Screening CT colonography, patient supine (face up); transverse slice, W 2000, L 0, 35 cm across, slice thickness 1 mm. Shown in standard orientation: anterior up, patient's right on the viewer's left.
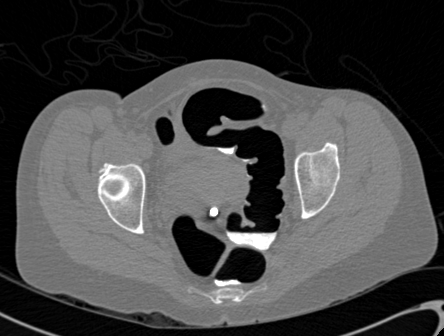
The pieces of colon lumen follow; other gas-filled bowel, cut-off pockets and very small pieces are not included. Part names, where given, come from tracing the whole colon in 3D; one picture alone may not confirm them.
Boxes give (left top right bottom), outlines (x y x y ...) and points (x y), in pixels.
Level: about 10 cm below the top of the iliac crests. Colon lumen: 3 pieces.
| Part | Side | Place | Width | Content |
| --- | --- | --- | --- | --- |
| rectum | near the midline | outline (185 216 191 218 198 230 213 236 224 245 207 275 196 273 188 266 173 235 174 222 177 218) | 2.9 cm | gas only |
| sigmoid colon | across the midline | outline (212 88 250 96 259 102 262 113 247 119 222 114 220 124 210 126 206 136 259 127 280 140 283 174 275 188 281 191 283 205 274 215 278 226 266 249 235 243 227 234 231 214 240 217 241 229 256 226 244 208 251 205 246 198 253 179 247 165 259 159 238 156 236 143 231 153 208 148 194 140 183 123 188 100) | 2.8 cm | fluid fills about 10%, tagged (1160 HU), up to 16 mm deep, fluid at (210 145 234 153) and (227 230 275 249) |
| upper rectum or lowest sigmoid colon | near the midline | (215 248 264 286) | 2.5 cm | about 10% fluid, contrast-tagged, about 1210 HU, up to 7 mm deep, fluid at (215 278 241 286) |